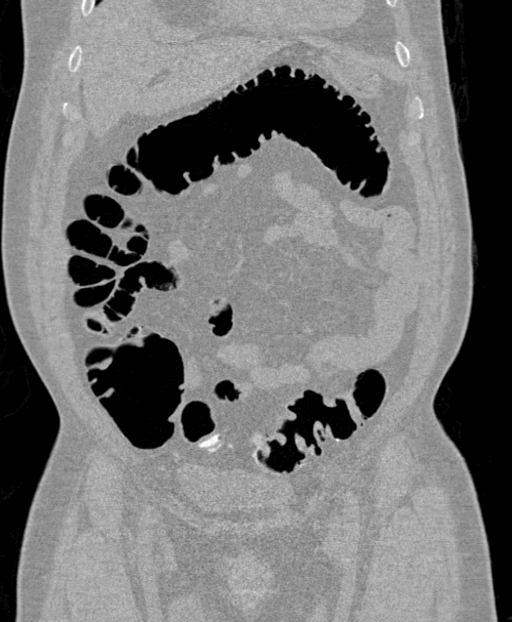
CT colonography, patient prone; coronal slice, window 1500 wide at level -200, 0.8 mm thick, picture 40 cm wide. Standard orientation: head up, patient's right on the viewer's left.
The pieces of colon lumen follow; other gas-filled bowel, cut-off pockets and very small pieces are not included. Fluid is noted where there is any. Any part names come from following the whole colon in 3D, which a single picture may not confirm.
In pixels: boxes by their left, top, right and bottom edges, outlines as x,y pairs in turn, points as (x, y).
Colon lumen: 5 pieces.
Cecum, on the patient's right, at (l=86, t=334, r=182, b=448): 5.1 cm wide. Transverse colon near the right colic (hepatic) flexure, across the midline, at outline (283,66,291,78,296,70,304,80,317,75,324,89,338,92,337,99,350,96,349,108,358,106,358,116,368,115,363,125,373,129,368,138,377,141,374,151,385,152,388,161,380,192,361,194,366,177,352,189,350,179,343,183,308,146,275,129,269,138,261,132,258,147,246,156,231,151,233,160,221,163,216,154,203,178,192,180,185,170,181,175,188,184,175,194,160,190,128,163,131,149,138,162,144,133,196,115,232,91,238,94,240,85,247,90,251,80,256,87,259,75,268,70,274,77): 4.7 cm wide. Sigmoid colon, on the patient's right, at (l=182, t=402, r=213, b=441): 2.2 cm wide. Sigmoid colon, on the patient's left, at outline (307,390,317,393,321,402,329,408,337,406,336,400,343,401,355,428,348,437,342,439,334,436,327,422,324,426,316,419,311,431,320,450,319,454,313,443,308,446,306,440,295,431,294,444,297,451,304,456,293,464,291,470,280,471,266,462,272,451,269,444,275,441,282,447,287,442,287,437,280,430,286,422,297,418,297,414,288,407,302,399): 2.0 cm wide. Sigmoid colon near the descending colon, on the patient's left, at (l=353, t=370, r=384, b=416): 2.2 cm wide.